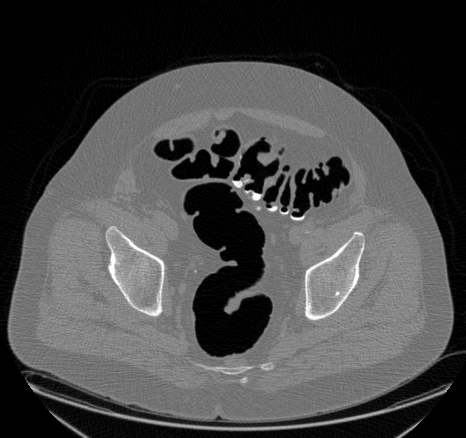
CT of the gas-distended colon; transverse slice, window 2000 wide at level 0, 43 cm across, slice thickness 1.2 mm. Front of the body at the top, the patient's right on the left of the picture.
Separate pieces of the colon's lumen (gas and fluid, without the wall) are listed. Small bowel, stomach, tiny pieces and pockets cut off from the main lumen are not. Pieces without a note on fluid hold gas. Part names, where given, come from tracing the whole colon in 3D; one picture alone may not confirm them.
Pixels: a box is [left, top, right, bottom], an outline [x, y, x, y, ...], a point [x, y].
The fluid lies against the posterior wall of the bowel, so the patient is supine (lying on the back).
Height: about 13 cm below the iliac crests. Colon lumen: 5 pieces.
1. Stretch from the rectum to the sigmoid colon, near the midline: outline [209, 183, 229, 186, 229, 191, 242, 202, 234, 211, 251, 214, 264, 235, 260, 276, 228, 297, 222, 310, 231, 315, 244, 299, 255, 296, 267, 297, 271, 304, 267, 323, 251, 346, 221, 356, 211, 355, 200, 345, 193, 303, 205, 278, 238, 263, 221, 257, 225, 245, 216, 249, 198, 236, 193, 224, 200, 212, 188, 213, 184, 206, 188, 191]; 3.9 cm wide.
2. Sigmoid colon, near the midline: outline [262, 138, 269, 145, 268, 151, 258, 151, 255, 156, 256, 160, 264, 167, 276, 160, 278, 164, 273, 174, 263, 178, 261, 197, 258, 200, 253, 200, 245, 192, 246, 185, 255, 181, 248, 172, 245, 172, 239, 177, 241, 186, 238, 189, 233, 185, 233, 181, 241, 167, 243, 155]; 1.6 cm wide; about 15% fluid, tagged (840 HU), up to 11 mm deep, fluid at [233, 179, 241, 189] and [245, 189, 261, 200].
3. Sigmoid colon, on the patient's left: outline [281, 175, 283, 176, 283, 178, 277, 189, 277, 194, 274, 200, 267, 202, 264, 199, 266, 191, 269, 188, 276, 185]; 1.0 cm wide.
4. Sigmoid colon, on the patient's left: [281, 180, 289, 211]; 0.8 cm wide; gas-filled; some tagged residue lies along the wall.
5. Sigmoid colon, on the patient's left: outline [333, 157, 337, 157, 341, 162, 340, 165, 347, 171, 347, 183, 345, 184, 340, 180, 338, 187, 335, 186, 331, 189, 330, 200, 326, 202, 320, 199, 316, 206, 314, 205, 314, 193, 309, 191, 307, 194, 308, 208, 299, 216, 293, 215, 293, 212, 298, 213, 300, 211, 298, 207, 294, 207, 297, 190, 296, 174, 300, 170, 304, 170, 300, 180, 304, 184, 311, 170, 311, 178, 318, 181, 320, 176, 316, 168, 320, 168, 323, 174, 327, 176, 330, 172, 330, 167, 327, 163]; 1.7 cm wide; gas-filled; some tagged residue lies along the wall.